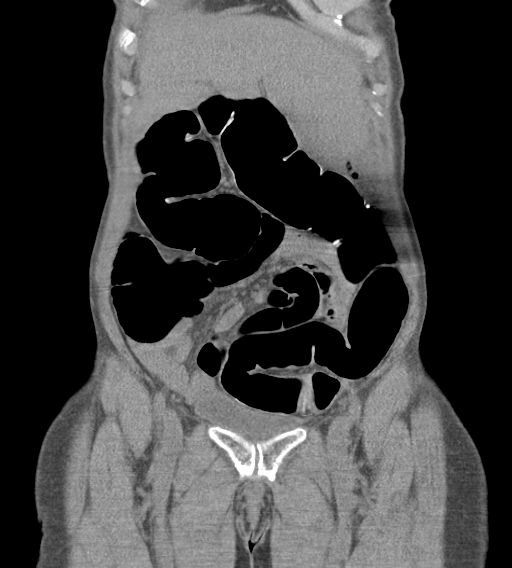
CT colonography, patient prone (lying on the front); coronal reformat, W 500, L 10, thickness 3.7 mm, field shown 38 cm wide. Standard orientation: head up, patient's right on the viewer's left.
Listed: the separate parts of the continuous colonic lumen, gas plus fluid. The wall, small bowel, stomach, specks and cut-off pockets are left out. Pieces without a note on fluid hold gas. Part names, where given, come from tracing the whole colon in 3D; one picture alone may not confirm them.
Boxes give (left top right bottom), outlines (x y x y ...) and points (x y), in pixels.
Colon lumen: 6 pieces.
Cecum, on the patient's right, at outline (143 239 149 241 168 268 188 262 199 264 203 279 210 286 194 297 200 303 194 313 185 313 184 319 178 314 171 326 148 344 139 343 126 332 113 294 113 289 119 287 117 281 113 282 113 273 121 245): 4.9 cm wide, a trace of fluid. Transverse colon, on the patient's right, at outline (181 111 191 113 198 124 195 132 188 129 183 134 182 141 209 143 218 179 212 188 166 195 163 202 200 202 219 195 245 200 258 212 258 230 239 256 211 259 196 252 196 246 171 246 155 235 141 215 138 192 148 178 157 175 153 169 144 171 140 161 142 142 157 122): 4.6 cm wide. Transverse colon, on the patient's right, at outline (214 98 221 98 226 101 231 101 234 107 229 112 225 122 216 133 211 132 208 128 200 111 200 108 204 103): 2.0 cm wide. Transverse colon, on the patient's left, at outline (257 100 267 102 289 130 296 146 287 154 289 158 300 151 323 175 333 172 351 185 362 208 375 214 391 258 374 261 354 279 345 270 340 252 343 243 336 237 319 232 314 224 297 226 284 220 239 187 222 145 222 135 235 120 242 103): 4.8 cm wide, gas-filled; some tagged residue lies along the wall. Sigmoid colon near the descending colon, on the patient's left, at outline (384 268 398 274 405 289 406 305 391 342 366 373 352 377 337 373 316 360 317 347 312 342 307 362 262 365 255 361 252 368 244 371 249 376 260 374 295 382 298 388 290 411 249 404 226 388 222 376 231 351 236 343 247 338 284 334 315 323 337 332 343 346 351 350 349 323 354 304 365 282): 3.6 cm wide. Sigmoid colon, on the patient's left, at (314 373 338 407): 1.6 cm wide.